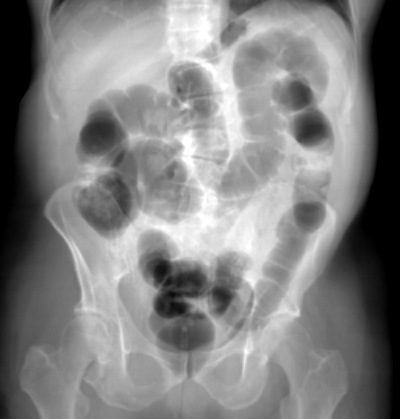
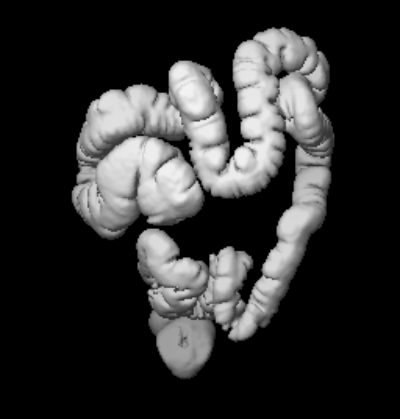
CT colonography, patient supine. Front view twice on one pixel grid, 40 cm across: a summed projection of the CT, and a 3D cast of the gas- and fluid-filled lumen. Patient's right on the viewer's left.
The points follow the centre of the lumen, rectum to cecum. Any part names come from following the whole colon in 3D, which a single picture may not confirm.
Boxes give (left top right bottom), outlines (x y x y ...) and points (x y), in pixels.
Rectum: (192 369) to (193 335) to (172 324) to (163 306).
Rectosigmoid region: (163 306) to (185 282) to (198 280).
Sigmoid colon: (198 280) to (164 279) to (152 268) to (149 253) to (161 255) to (190 274) to (179 287) to (164 302) to (176 300) to (198 304) to (219 303) to (223 291) to (236 262) to (227 282) to (230 314) to (259 314) to (276 282) to (291 247) to (296 230).
Sigmoid-descending junction: (296 230) to (310 215) to (306 188) to (311 182).
Descending colon: (311 182) to (319 146) to (310 133) to (306 130) to (303 108) to (293 88) to (304 98) to (311 69) to (297 59).
Left colic (splenic) flexure: (297 59) to (270 45) to (247 66).
Transverse colon: (247 66) to (255 102) to (266 137) to (255 172) to (220 182) to (209 148) to (200 111) to (184 82) to (202 92) to (188 122) to (151 115) to (121 122) to (101 134).
Hepatic flexure: (101 134) to (102 140) to (97 161).
Ascending colon: (97 161) to (99 199) to (102 213) to (120 202).
Cecum-ascending junction: (120 202) to (128 170).
Cecum: (128 170) to (162 178) to (166 187).
Length along the centre, lowest rectum to cecum: 212 cm. Gas 2,050 mL, fluid 150 mL. Most fluid lies in the ascending colon (50 mL). Widest in the cecum, 4.9 cm. Above the top of the iliac crests, the splenic flexure rises 14 cm and the hepatic flexure 4 cm.